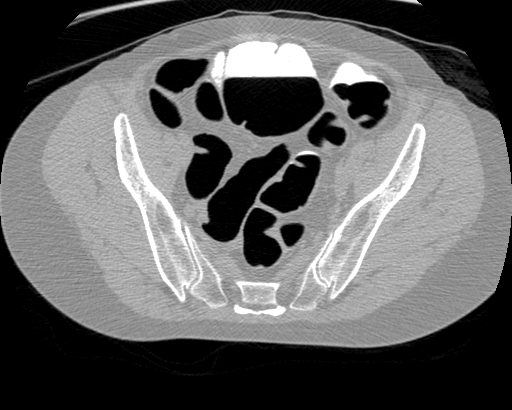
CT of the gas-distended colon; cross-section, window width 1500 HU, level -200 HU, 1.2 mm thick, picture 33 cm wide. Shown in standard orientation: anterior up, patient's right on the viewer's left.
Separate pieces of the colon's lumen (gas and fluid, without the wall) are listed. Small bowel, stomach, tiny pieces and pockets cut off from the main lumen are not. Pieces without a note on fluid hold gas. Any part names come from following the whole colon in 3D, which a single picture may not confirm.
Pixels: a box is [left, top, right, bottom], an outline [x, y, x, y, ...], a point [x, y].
The fluid lies against the anterior wall of the bowel, so the patient is prone (lying on the front).
The slice lies about 8 cm below the iliac crests. The open lumen of the colon shows in 6 places.
1. Colon, on the patient's right: [196, 83, 222, 119]; 1.4 cm wide.
2. Colon, near the midline: [218, 41, 322, 135]; 5.5 cm wide; about 40% fluid, tagged bright, near 910 HU, up to 26 mm deep, fluid at [218, 41, 316, 81].
3. Colon, near the midline: [244, 208, 280, 265]; 1.9 cm wide.
4. Colon, near the midline: outline [303, 151, 313, 152, 319, 161, 317, 174, 305, 201, 296, 208, 283, 212, 263, 202, 260, 198, 262, 193, 273, 184, 281, 182, 290, 165, 300, 168, 306, 166, 296, 159]; 1.9 cm wide; 5% of it is fluid, contrast-tagged, about 580 HU, up to 3 mm deep, fluid at [299, 151, 314, 155].
5. Colon, near the midline: [281, 224, 302, 245]; 1.1 cm wide.
6. Colon, on the patient's left: outline [345, 62, 352, 62, 367, 74, 381, 80, 388, 92, 388, 97, 382, 102, 382, 105, 386, 107, 383, 114, 369, 127, 361, 123, 374, 118, 367, 113, 351, 117, 348, 108, 352, 102, 347, 97, 342, 98, 335, 91, 333, 79, 338, 67]; 2.3 cm wide; about 35% fluid, tagged (900 HU), up to 17 mm deep, fluid at [332, 62, 382, 87].
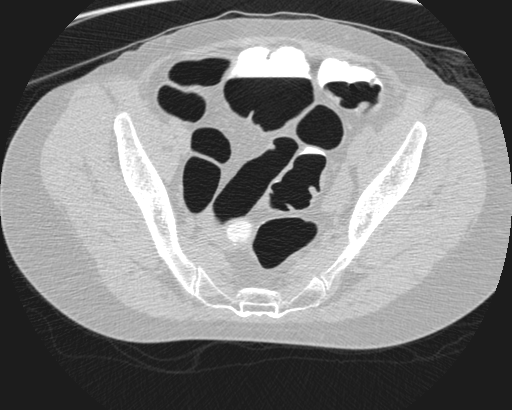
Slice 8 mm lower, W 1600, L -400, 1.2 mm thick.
Colon lumen: 4 pieces.
1. Colon, near the midline: [224, 47, 312, 130]; 4.4 cm wide; 40% of it is fluid, contrast-tagged, about 830 HU, up to 22 mm deep, fluid at [229, 47, 311, 80].
2. Colon, near the midline: [253, 218, 316, 267]; 2.5 cm wide.
3. Colon, near the midline: outline [309, 148, 321, 151, 325, 159, 318, 176, 318, 190, 312, 184, 307, 187, 310, 198, 308, 205, 302, 208, 296, 208, 288, 202, 284, 203, 287, 210, 273, 207, 270, 194, 274, 193, 272, 185, 279, 183, 294, 167, 295, 160]; 1.9 cm wide; about 5% fluid, contrast-tagged, about 900 HU, up to 5 mm deep, fluid at [302, 148, 322, 155].
4. Colon, on the patient's left: [322, 58, 380, 107]; 2.3 cm wide; fluid fills about 55%, tagged bright, near 930 HU, up to 19 mm deep, fluid at [322, 58, 380, 86].
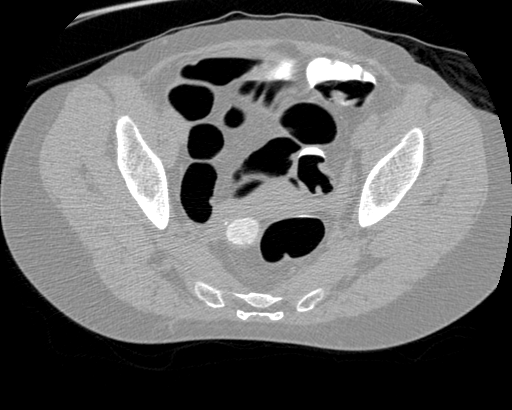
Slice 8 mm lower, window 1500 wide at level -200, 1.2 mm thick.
4 separate pieces of colon lumen.
1. Colon, near the midline: [261, 218, 323, 261]; 2.4 cm wide.
2. Colon, near the midline: [265, 68, 290, 79]; 0.7 cm wide; fluid-filled, almost no gas, tagged bright, near 630 HU.
3. Colon, on the patient's left: outline [307, 148, 315, 148, 322, 152, 323, 160, 318, 161, 316, 163, 316, 167, 327, 178, 328, 183, 331, 186, 329, 191, 324, 192, 321, 185, 316, 184, 313, 192, 299, 178, 298, 166, 299, 159, 301, 157, 300, 153]; 1.3 cm wide; about 15% fluid, contrast-tagged, about 960 HU, up to 6 mm deep, fluid at [300, 148, 322, 157].
4. Colon, on the patient's left: outline [319, 57, 357, 65, 368, 72, 374, 79, 370, 91, 361, 98, 359, 96, 347, 98, 349, 95, 346, 92, 332, 88, 328, 92, 329, 96, 326, 96, 314, 83, 314, 69, 311, 62]; 1.9 cm wide; 65% of it is fluid, tagged bright, near 940 HU, up to 19 mm deep, fluid at [311, 57, 374, 86].